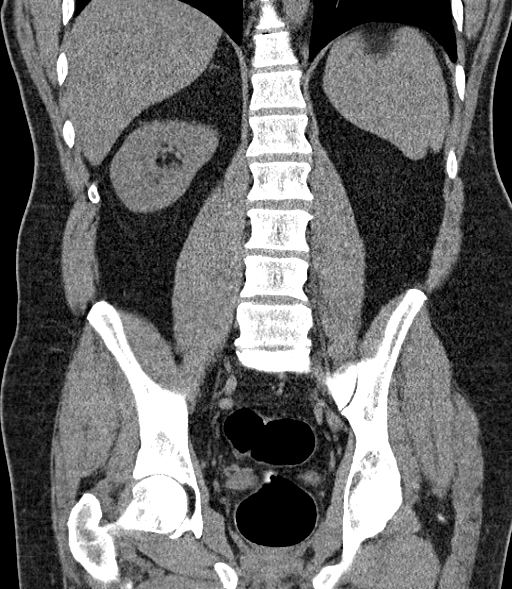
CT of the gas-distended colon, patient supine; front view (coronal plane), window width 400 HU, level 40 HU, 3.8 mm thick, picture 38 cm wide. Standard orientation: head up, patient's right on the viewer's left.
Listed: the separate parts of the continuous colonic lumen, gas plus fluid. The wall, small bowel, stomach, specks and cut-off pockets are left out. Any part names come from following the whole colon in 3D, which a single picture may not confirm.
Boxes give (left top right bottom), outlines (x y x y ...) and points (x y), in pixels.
The open lumen of the colon shows in 2 places.
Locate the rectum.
Near the midline, (237 481 314 544), 4.3 cm wide, no fluid.
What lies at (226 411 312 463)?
Sigmoid colon near the rectum, 3.1 cm wide, a trace of fluid.